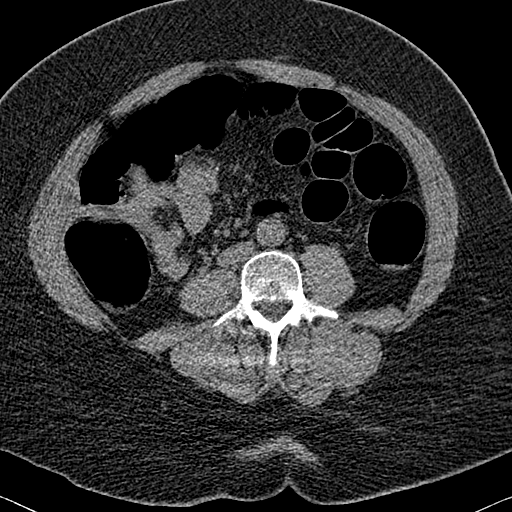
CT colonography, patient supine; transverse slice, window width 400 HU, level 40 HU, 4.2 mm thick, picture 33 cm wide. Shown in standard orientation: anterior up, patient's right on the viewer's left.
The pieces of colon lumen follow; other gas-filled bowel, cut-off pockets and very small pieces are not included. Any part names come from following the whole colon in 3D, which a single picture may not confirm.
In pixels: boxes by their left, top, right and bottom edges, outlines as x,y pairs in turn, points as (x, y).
The slice lies about 2 cm above the top of the iliac crests. Colon lumen: 5 pieces.
1. Colonic loop, on the patient's right: (l=66, t=224, r=148, b=300); 3.2 cm wide; no fluid.
2. Colonic loop, on the patient's right: outline (215,76,233,81,240,92,219,125,217,138,209,144,201,140,174,152,163,175,157,175,154,167,135,158,126,144,123,130,129,119,146,108,157,107,177,89); 3.6 cm wide; gas only.
3. Colonic loop, on the patient's left: (l=303, t=181, r=347, b=220); 2.5 cm wide; gas only.
4. Colonic loop, on the patient's left: (l=355, t=145, r=405, b=197); 2.9 cm wide; filled with gas.
5. Colonic loop, on the patient's left: (l=369, t=203, r=423, b=267); 3.3 cm wide; a trace of fluid.